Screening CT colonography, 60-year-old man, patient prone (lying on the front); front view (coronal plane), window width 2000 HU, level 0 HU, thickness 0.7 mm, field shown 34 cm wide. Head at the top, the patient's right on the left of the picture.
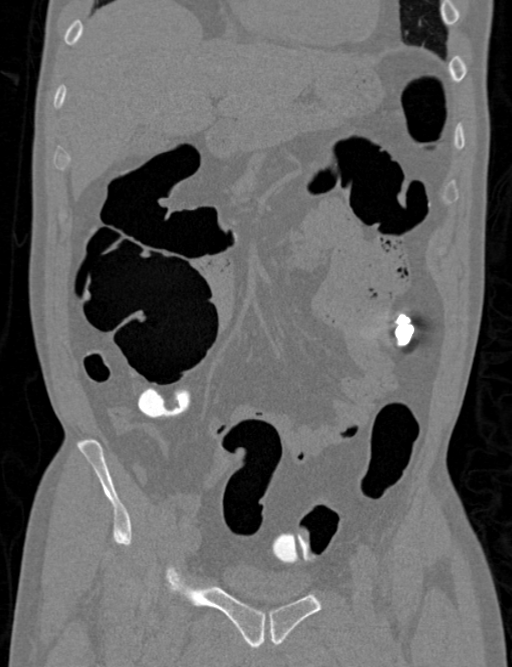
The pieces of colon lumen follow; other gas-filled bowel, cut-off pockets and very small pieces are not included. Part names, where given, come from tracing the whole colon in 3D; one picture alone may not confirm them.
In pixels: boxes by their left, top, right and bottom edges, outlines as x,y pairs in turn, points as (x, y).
Colon lumen: 9 pieces.
1. Stretch from the ascending colon to the cecum, on the patient's right: outline (102,227,119,236,101,255,118,249,126,239,141,249,140,258,150,258,153,251,163,258,174,256,187,261,207,284,210,297,206,300,214,306,217,318,215,337,201,359,180,371,173,382,158,383,146,378,130,365,115,342,115,334,126,324,147,319,143,309,130,312,107,331,87,319,84,305,92,295,91,273,86,275,80,295,76,292,76,279,88,253,87,245); 4.6 cm wide; gas only.
2. Transverse colon, on the patient's right: outline (182,145,195,149,199,164,193,173,174,182,167,196,156,199,161,208,166,208,163,220,175,211,213,208,219,229,231,234,232,243,224,249,197,257,150,246,101,219,112,181); 3.3 cm wide; no fluid.
3. Sigmoid colon, near the midline: outline (245,420,260,420,271,425,281,448,257,501,261,505,261,520,251,534,233,531,224,513,226,487,231,477,245,466,247,453,243,446,227,450,223,445,224,437); 2.4 cm wide; no fluid.
4. Sigmoid colon, on the patient's left: outline (318,505,323,505,333,511,338,518,336,529,327,545,319,553,314,551,309,559,286,562,278,558,273,552,273,544,275,539,283,533,297,535,300,541,304,538,311,547,310,531,305,525,300,524,305,516); 2.0 cm wide; 45% of it is fluid, tagged bright, near 880 HU, fluid at (l=273, t=533, r=313, b=560).
5. Transverse colon, on the patient's left: (l=309, t=170, r=335, b=192); 1.3 cm wide; filled with gas.
6. Transverse colon, on the patient's left: outline (352,137,378,146,379,152,386,152,397,163,403,176,395,197,401,208,407,207,411,183,421,183,427,210,418,223,400,233,382,232,380,221,366,224,354,212,350,204,352,181,342,186,335,153,338,142); 3.2 cm wide; gas only.
7. Sigmoid colon, on the patient's left: outline (392,403,399,403,408,409,418,426,418,432,411,443,408,461,401,474,378,497,372,497,363,491,362,482,372,458,373,428,378,414); 2.8 cm wide; filled with gas.
8. Descending colon, on the patient's left: (l=388, t=311, r=415, b=348); 1.6 cm wide; fluid-filled, almost no gas, tagged (2010 HU).
9. Splenic flexure running into the transverse colon, on the patient's left: (l=402, t=78, r=445, b=141); 2.7 cm wide; gas-filled, no fluid.